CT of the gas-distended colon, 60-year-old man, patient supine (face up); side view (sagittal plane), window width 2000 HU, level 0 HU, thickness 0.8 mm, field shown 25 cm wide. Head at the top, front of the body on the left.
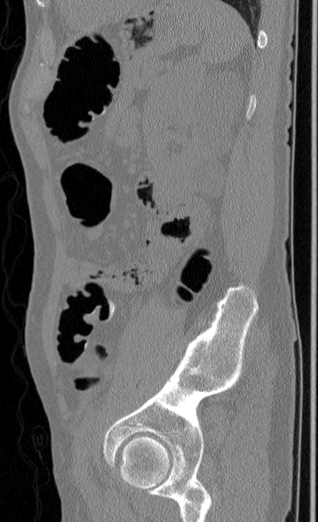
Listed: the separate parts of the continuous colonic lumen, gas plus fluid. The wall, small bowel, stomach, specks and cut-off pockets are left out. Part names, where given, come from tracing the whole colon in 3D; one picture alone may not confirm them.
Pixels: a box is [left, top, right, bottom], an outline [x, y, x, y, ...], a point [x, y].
The plane lies 7 cm left of the midline. The open lumen of the colon shows in 6 places.
1. Transverse colon near the splenic flexure: outline [96, 36, 109, 45, 111, 59, 118, 62, 118, 79, 115, 86, 106, 84, 111, 96, 100, 113, 89, 110, 90, 120, 77, 122, 78, 127, 86, 128, 85, 132, 63, 141, 46, 124, 45, 101, 55, 83, 61, 80, 58, 70, 62, 60, 69, 60, 65, 56, 67, 49, 81, 49, 76, 42, 84, 37, 97, 43]; 3.6 cm wide; no fluid.
2. Sigmoid colon: outline [88, 284, 99, 287, 106, 301, 113, 303, 116, 307, 109, 318, 100, 318, 101, 304, 97, 304, 91, 311, 82, 315, 82, 319, 92, 327, 86, 335, 79, 333, 73, 335, 74, 343, 85, 341, 83, 349, 72, 361, 65, 361, 58, 349, 60, 344, 58, 336, 62, 333, 59, 330, 61, 315, 70, 307, 67, 301, 70, 296, 75, 298, 78, 292, 85, 298, 91, 296, 91, 293, 85, 289]; 1.8 cm wide; about 5% fluid, tagged bright, near 460 HU, up to 8 mm deep, fluid at [107, 302, 116, 318].
3. Transverse colon: [61, 164, 111, 225]; 3.5 cm wide; filled with gas.
4. Sigmoid colon: [75, 379, 88, 389]; 0.8 cm wide; gas-filled, no fluid.
5. Sigmoid-descending junction: [178, 287, 191, 300]; 0.7 cm wide; gas only.
6. Descending colon near the sigmoid colon: [182, 251, 210, 291]; 1.8 cm wide; gas-filled, no fluid.